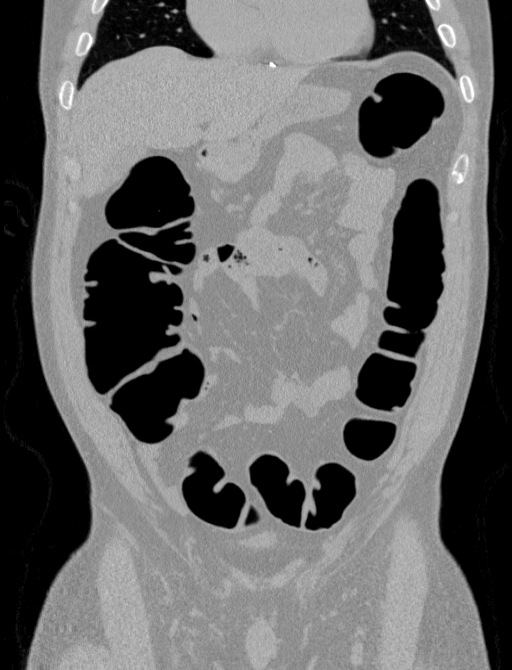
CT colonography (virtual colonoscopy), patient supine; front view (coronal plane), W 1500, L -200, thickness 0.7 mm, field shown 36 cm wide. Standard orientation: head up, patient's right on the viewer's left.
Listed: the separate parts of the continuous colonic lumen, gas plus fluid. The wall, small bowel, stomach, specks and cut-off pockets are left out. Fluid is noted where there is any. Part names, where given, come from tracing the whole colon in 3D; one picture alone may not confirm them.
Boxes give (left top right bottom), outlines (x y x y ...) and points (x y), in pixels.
The open lumen of the colon shows in 12 places.
1. Ascending colon near the cecum, on the patient's right: (84 239 182 393); 5.1 cm wide.
2. Hepatic flexure, on the patient's right: (106 156 193 228); 4.3 cm wide.
3. Cecum, on the patient's right: outline (185 349 203 368 198 391 192 398 180 398 174 413 164 419 172 427 164 438 154 442 140 440 111 408 113 397 132 379 152 373 160 362 178 356); 3.7 cm wide.
4. Ascending colon near the hepatic flexure, on the patient's right: outline (186 222 188 225 182 230 190 232 190 237 176 239 173 243 175 245 188 243 194 245 193 257 187 263 163 259 150 251 140 249 126 242 120 237 121 234 127 234 128 232 139 232 140 234 154 236 161 230 176 227); 1.6 cm wide.
5. Sigmoid colon, on the patient's right: outline (198 452 212 458 222 469 223 474 211 489 214 493 218 493 228 483 236 485 243 493 244 501 233 527 208 522 195 514 187 504 183 494 183 482 196 471 196 467 190 465); 2.3 cm wide.
6. Sigmoid colon, near the midline: (246 509 256 523); 0.6 cm wide.
7. Sigmoid colon, near the midline: outline (265 455 278 458 286 466 287 485 296 480 302 484 304 497 300 506 298 525 285 522 274 515 258 488 252 483 250 467); 2.5 cm wide.
8. Sigmoid colon, on the patient's left: outline (326 464 337 464 353 476 354 495 342 510 339 519 329 527 307 528 306 521 309 513 312 516 317 513 313 495 314 490 321 489 317 472); 2.4 cm wide.
9. Sigmoid-descending junction, on the patient's left: (344 419 395 459); 2.7 cm wide.
10. Sigmoid-descending junction, on the patient's left: (356 353 415 409); 3.5 cm wide.
11. Splenic flexure running into the transverse colon, on the patient's left: (359 73 443 156); 3.8 cm wide.
12. Descending colon, on the patient's left: outline (420 179 429 181 436 189 444 267 439 275 442 288 435 301 434 316 419 330 422 340 413 356 409 356 381 348 379 342 387 330 410 332 388 323 384 311 388 307 401 308 387 294 394 222 408 187); 3.6 cm wide.